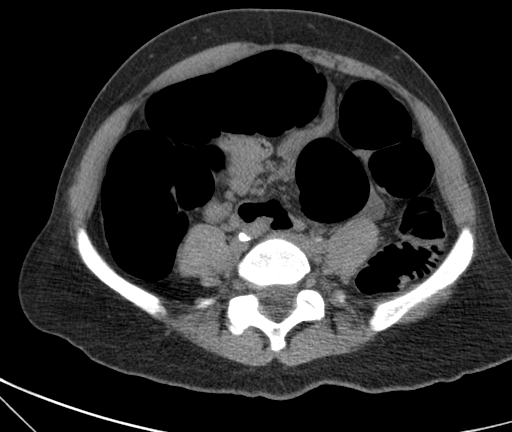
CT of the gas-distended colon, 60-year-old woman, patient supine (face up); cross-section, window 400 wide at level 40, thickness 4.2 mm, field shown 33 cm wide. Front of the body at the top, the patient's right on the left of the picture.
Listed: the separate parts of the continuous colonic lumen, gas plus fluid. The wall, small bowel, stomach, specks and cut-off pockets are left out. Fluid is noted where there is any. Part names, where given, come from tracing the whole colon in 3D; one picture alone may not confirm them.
In pixels: boxes by their left, top, right and bottom edges, outlines as x,y pairs in turn, points as (x, y).
The slice lies about 1 cm below the iliac crests. Colon lumen: 7 pieces.
Ascending colon near the cecum, on the patient's right, at (l=103, t=132, r=211, b=276): 4.2 cm wide. Transverse colon, near the midline, at (l=147, t=52, r=321, b=139): 4.6 cm wide. Sigmoid colon, on the patient's left, at (l=297, t=141, r=367, b=220): 4.1 cm wide. Transverse colon, on the patient's left, at (l=342, t=82, r=409, b=147): 3.2 cm wide. Descending colon, on the patient's left, at outline (405,244,423,257,422,265,426,270,420,265,417,268,420,274,414,267,410,269,409,273,399,270,399,273,395,276,396,282,392,289,366,291,358,285,359,275,365,270,371,271,373,269,372,260,379,254,386,255,386,249,391,246,398,252,403,253,406,250): 1.6 cm wide. Sigmoid colon, on the patient's left, at outline (409,141,416,141,420,145,430,162,431,173,418,191,402,196,388,189,389,170,386,167,373,167,371,161,378,152,395,148): 2.7 cm wide. Junction of the sigmoid and descending colon, on the patient's left, at outline (436,214,439,220,438,234,431,236,419,235,417,234,417,229,413,224,408,224,403,227,402,226,403,223,407,220,428,218): 1.2 cm wide.
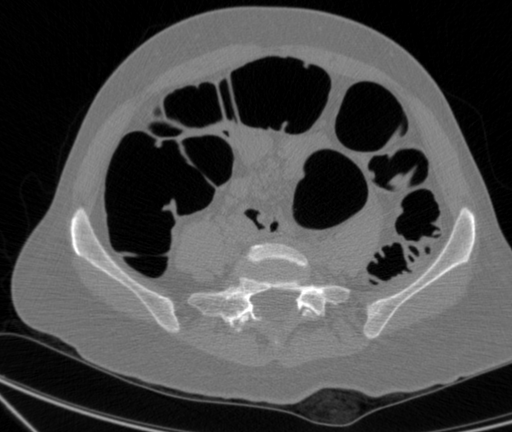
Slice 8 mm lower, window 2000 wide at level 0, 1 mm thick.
Colon lumen: 10 pieces.
Ascending colon near the cecum, on the patient's right, at outline (134,132,153,139,156,148,164,141,173,141,184,161,196,169,183,142,186,139,217,137,231,152,230,174,223,182,216,184,201,173,213,188,205,206,180,214,175,198,171,197,160,208,171,214,173,224,168,249,158,255,166,258,165,267,155,276,127,262,125,258,136,258,138,253,115,249,108,225,108,170,123,138): 4.3 cm wide. Upper cecum or lowest ascending colon, on the patient's right, at (l=152, t=124, r=179, b=135): 0.7 cm wide. Transverse colon, on the patient's right, at (l=165, t=83, r=220, b=126): 2.4 cm wide. Transverse colon, on the patient's right, at (l=220, t=81, r=232, b=118): 0.5 cm wide. Transverse colon, near the midline, at (l=232, t=57, r=329, b=132): 4.2 cm wide. Sigmoid colon, on the patient's left, at (l=294, t=150, r=366, b=228): 4.0 cm wide. Transverse colon, on the patient's left, at (l=336, t=82, r=406, b=150): 3.7 cm wide. Descending colon, on the patient's left, at outline (395,243,400,246,406,269,404,268,386,279,380,278,377,275,371,273,368,270,370,263,376,265,379,262,375,255,377,254,383,259,386,256,383,248,390,248): 1.3 cm wide. Sigmoid colon near the descending colon, on the patient's left, at outline (411,149,418,151,426,160,426,174,422,180,412,183,418,166,414,164,404,172,399,171,395,173,386,182,385,184,388,187,382,186,375,181,375,171,369,168,369,164,374,157,386,156,390,160,396,153): 1.3 cm wide. Junction of the sigmoid and descending colon, on the patient's left, at (l=396, t=190, r=438, b=239): 2.1 cm wide.
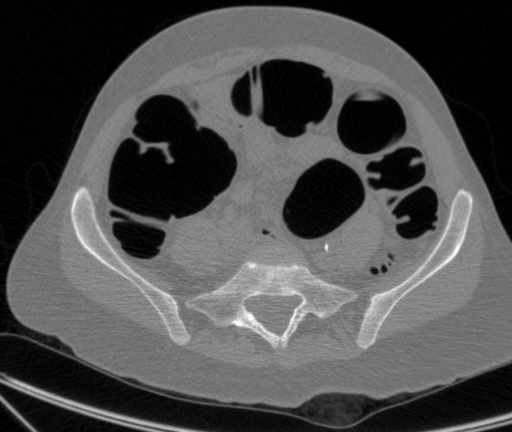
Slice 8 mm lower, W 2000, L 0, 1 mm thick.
8 separate pieces of colon lumen.
Stretch from the ascending colon to the cecum, on the patient's right, at (l=109, t=96, r=235, b=219): 3.8 cm wide. Ascending colon, on the patient's right, at (l=114, t=222, r=163, b=257): 2.0 cm wide. Transverse colon, near the midline, at (l=232, t=73, r=249, b=114): 1.1 cm wide. Transverse colon, near the midline, at (l=261, t=60, r=331, b=136): 3.9 cm wide. Sigmoid colon, on the patient's left, at (l=284, t=159, r=363, b=237): 3.9 cm wide. Transverse colon, on the patient's left, at (l=338, t=96, r=404, b=153): 3.3 cm wide. Junction of the sigmoid and descending colon, on the patient's left, at outline (403,148,412,148,419,152,420,154,413,156,407,165,414,167,422,164,422,177,415,183,400,189,372,185,369,179,379,180,382,175,379,171,369,170,368,165,372,162,380,162,387,155): 1.9 cm wide. Junction of the sigmoid and descending colon, on the patient's left, at (l=393, t=187, r=436, b=237): 1.9 cm wide.